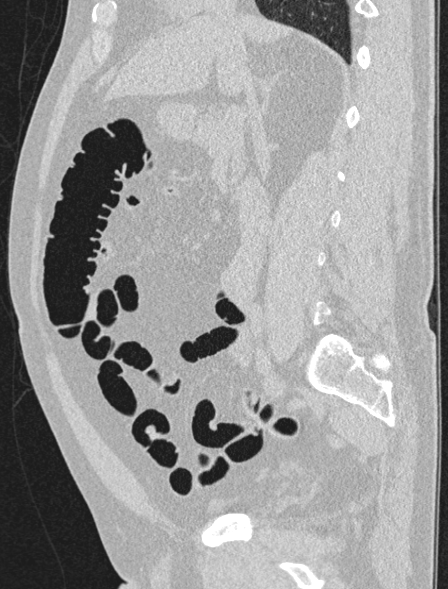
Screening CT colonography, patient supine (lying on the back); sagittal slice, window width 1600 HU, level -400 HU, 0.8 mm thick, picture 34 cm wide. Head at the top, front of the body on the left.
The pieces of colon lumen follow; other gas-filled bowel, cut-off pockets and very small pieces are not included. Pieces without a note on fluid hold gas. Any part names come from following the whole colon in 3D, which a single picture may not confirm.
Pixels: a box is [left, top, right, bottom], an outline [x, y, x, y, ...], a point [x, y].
The plane lies 4 cm right of the midline. Colon lumen: 4 pieces.
Transverse colon running into the hepatic flexure at outline [122, 119, 139, 131, 143, 164, 129, 177, 126, 162, 114, 169, 121, 188, 109, 191, 117, 203, 101, 204, 110, 212, 96, 217, 106, 225, 95, 229, 98, 237, 88, 238, 99, 247, 86, 258, 95, 267, 81, 287, 88, 296, 83, 316, 55, 324, 45, 298, 44, 259, 49, 238, 55, 237, 50, 225, 56, 203, 64, 198, 62, 181, 76, 165, 76, 154, 86, 152, 84, 137, 99, 128, 113, 138, 108, 124]: 3.5 cm wide. Transverse colon at [59, 325, 79, 337]: 0.6 cm wide. Sigmoid colon at [260, 405, 270, 418]: 0.7 cm wide. Sigmoid colon at [274, 418, 296, 434]: 1.2 cm wide.